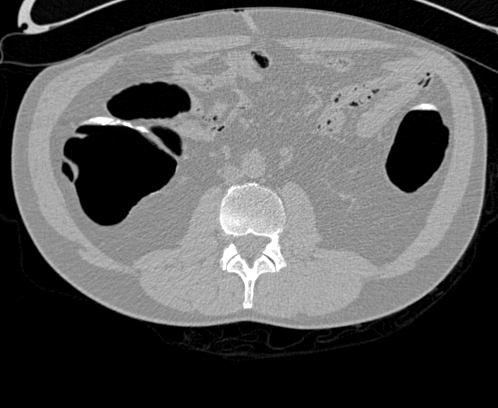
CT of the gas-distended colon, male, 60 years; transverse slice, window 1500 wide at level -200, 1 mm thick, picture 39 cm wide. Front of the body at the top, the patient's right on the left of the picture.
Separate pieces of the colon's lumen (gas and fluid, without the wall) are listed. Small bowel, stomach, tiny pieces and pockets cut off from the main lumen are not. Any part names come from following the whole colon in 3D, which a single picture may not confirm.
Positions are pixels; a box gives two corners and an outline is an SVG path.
The fluid lies against the anterior wall of the bowel, so the patient is prone (face down).
Level: about 4 cm above the top of the iliac crests. 5 separate pieces of colon lumen.
1. Ascending colon, on the patient's right: x1=62 y1=163 x2=72 y2=180; 0.6 cm wide; gas-filled, no fluid.
2. Ascending colon near the cecum, on the patient's right: outline M97 117L144 128L139 133L176 163L165 184L142 196L120 221L112 224H101L85 212L75 184L79 166L64 154L69 139L89 135L77 131L82 123Z; 6.0 cm wide; fluid fills about 5%, tagged (640 HU), fluid at x1=81 y1=117 x2=145 y2=132.
3. Transverse colon, on the patient's right: x1=107 y1=82 x2=189 y2=119; 2.7 cm wide; gas-filled, no fluid.
4. Upper cecum or lowest ascending colon, on the patient's right: outline M156 127L162 128L164 130L168 129L178 136L180 142L179 154H177L168 147L163 140L152 130V128Z; 1.2 cm wide; filled with gas.
5. Descending colon, on the patient's left: x1=386 y1=104 x2=448 y2=191; 3.9 cm wide; 5% of it is fluid, contrast-tagged, about 480 HU, up to 6 mm deep, fluid at x1=411 y1=104 x2=436 y2=111.
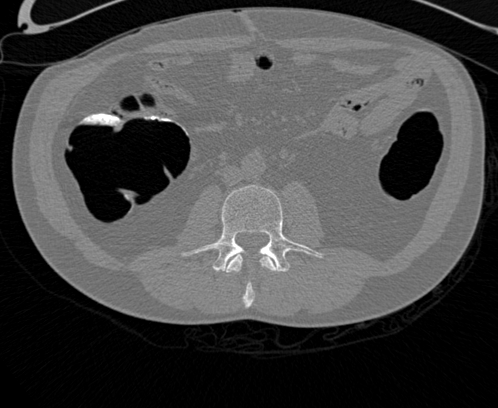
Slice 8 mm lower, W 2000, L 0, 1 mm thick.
The open lumen of the colon shows in 3 places.
1. Ascending colon near the cecum, on the patient's right: x1=65 y1=113 x2=189 y2=221; 4.8 cm wide; fluid fills about 5%, contrast-tagged, about 890 HU, up to 12 mm deep, fluid at x1=79 y1=113 x2=121 y2=127 and x1=142 y1=116 x2=172 y2=122.
2. Transverse colon, on the patient's right: x1=122 y1=96 x2=138 y2=110; 1.0 cm wide; no fluid.
3. Descending colon, on the patient's left: outline M422 109L436 120L442 139L440 154L428 182L408 198L399 199L383 188L379 175L381 162L398 140L401 126Z; 3.8 cm wide; filled with gas.
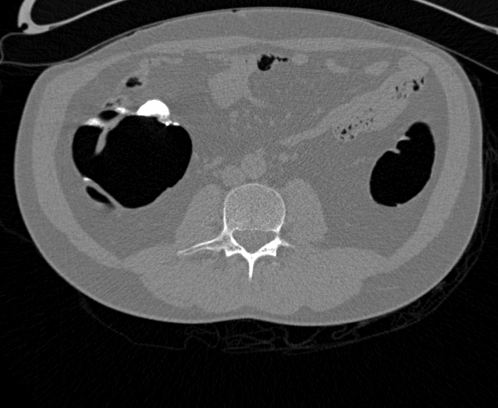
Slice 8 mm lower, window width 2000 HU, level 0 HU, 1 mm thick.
3 separate pieces of colon lumen.
1. Upper cecum or lowest ascending colon, on the patient's right: x1=73 y1=99 x2=191 y2=207; 6.2 cm wide; about 10% fluid, tagged bright, near 1480 HU, fluid at outline M151 99H157L166 105L168 109L169 119L172 122H175L173 125L170 124L166 126L163 123L159 122L153 116L145 117L137 115H127L124 117L122 113L115 111V109L119 107L135 112L144 102Z and x1=83 y1=118 x2=101 y2=127.
2. Ascending colon, on the patient's right: x1=87 y1=187 x2=109 y2=202; 0.6 cm wide; filled with gas.
3. Descending colon, on the patient's left: outline M416 123L424 124L432 138L433 158L429 176L420 190L407 200L396 202L395 205L378 202L371 193L372 172L386 152L400 153L397 144L411 138L406 132Z; 3.8 cm wide; gas only.